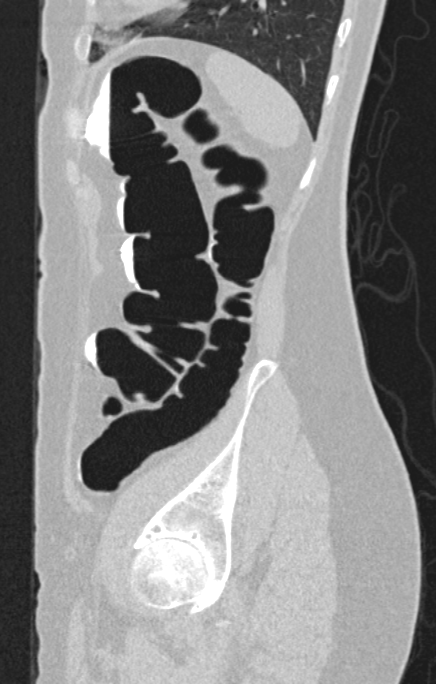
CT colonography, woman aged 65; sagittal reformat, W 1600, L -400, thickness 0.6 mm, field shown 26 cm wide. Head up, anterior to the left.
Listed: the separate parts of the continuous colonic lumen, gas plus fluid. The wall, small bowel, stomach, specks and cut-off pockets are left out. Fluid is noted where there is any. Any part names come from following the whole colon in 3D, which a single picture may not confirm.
In pixels: boxes by their left, top, right and bottom edges, outlines as x,y pairs in turn, points as (x, y).
Patient prone (face down): fluid settles along the front wall.
The plane lies 8 cm left of the midline. 6 separate pieces of colon lumen.
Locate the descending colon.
Stretch from the sigmoid colon to the descending colon, outline (233,318,248,325,249,335,243,343,237,377,215,415,191,435,150,452,114,489,94,489,85,484,78,461,86,449,122,416,159,410,171,395,182,399,180,384,190,367,205,367,201,361,204,352,219,349,210,342,212,325,218,319), 2.8 cm wide, a trace of fluid; descending colon running into the splenic flexure, (l=185, t=111, r=215, b=141), 1.2 cm wide; outline (218,146,257,161,264,172,263,183,255,191,258,200,241,205,247,212,269,208,273,216,260,272,246,280,250,286,223,276,218,271,220,263,213,257,213,247,219,242,214,237,218,232,214,227,217,203,245,189,241,183,219,182,221,168,204,163,204,154), 3.0 cm wide; (l=224, t=294, r=250, b=316), 0.9 cm wide.
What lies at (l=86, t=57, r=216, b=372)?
Splenic flexure running into the transverse colon, 4.1 cm wide, about 10% fluid, tagged bright, near 870 HU, up to 16 mm deep, fluid at (l=86, t=70, r=112, b=159), (l=121, t=180, r=127, b=193), (l=118, t=197, r=126, b=228) and (l=121, t=235, r=141, b=288).
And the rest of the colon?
Transverse colon, outline (105,329,119,330,174,377,158,399,147,399,141,391,133,392,131,399,128,398,114,376,93,368,85,351,86,343,91,334), 2.5 cm wide, fluid fills about 10%, contrast-tagged, about 730 HU, up to 9 mm deep, fluid at (l=85, t=333, r=100, b=370).